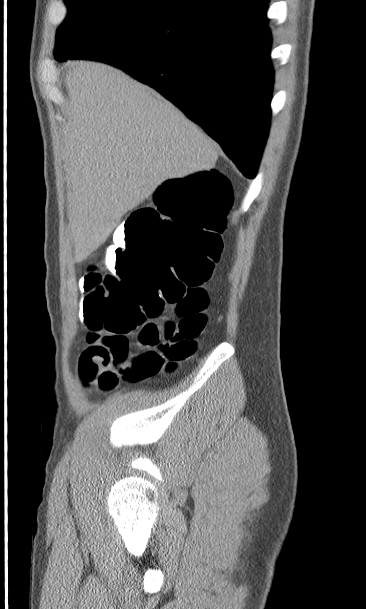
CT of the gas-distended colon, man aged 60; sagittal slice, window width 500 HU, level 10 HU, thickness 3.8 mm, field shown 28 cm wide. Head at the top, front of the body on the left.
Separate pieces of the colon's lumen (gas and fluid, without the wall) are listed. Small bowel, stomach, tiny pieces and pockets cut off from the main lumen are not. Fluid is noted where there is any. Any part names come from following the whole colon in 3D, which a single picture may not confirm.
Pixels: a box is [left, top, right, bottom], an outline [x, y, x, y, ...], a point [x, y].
The fluid lies against the front wall of the bowel, so the patient is prone.
The plane lies 10 cm right of the midline. 2 separate pieces of colon lumen.
| Part | Place | Width | Content |
| --- | --- | --- | --- |
| loop of colon | [79, 274, 99, 290] | 0.9 cm | fluid fills about 30%, contrast-tagged, about 830 HU, up to 6 mm deep, fluid at [79, 277, 86, 290] |
| loop of colon | outline [211, 171, 227, 181, 231, 203, 220, 231, 200, 227, 221, 242, 217, 259, 204, 254, 213, 265, 209, 276, 189, 285, 170, 264, 184, 287, 180, 298, 169, 301, 158, 287, 163, 303, 156, 315, 149, 316, 139, 302, 144, 320, 126, 332, 107, 329, 104, 319, 99, 328, 90, 328, 80, 317, 81, 298, 100, 287, 106, 299, 111, 295, 106, 278, 122, 280, 106, 263, 117, 228, 144, 209, 173, 224, 175, 219, 158, 207, 158, 189] | 4.6 cm | about 5% fluid, tagged bright, near 1080 HU, fluid at [106, 224, 126, 273] and [80, 295, 87, 321] |